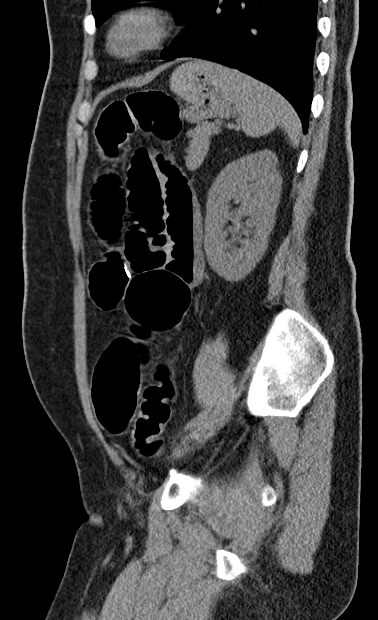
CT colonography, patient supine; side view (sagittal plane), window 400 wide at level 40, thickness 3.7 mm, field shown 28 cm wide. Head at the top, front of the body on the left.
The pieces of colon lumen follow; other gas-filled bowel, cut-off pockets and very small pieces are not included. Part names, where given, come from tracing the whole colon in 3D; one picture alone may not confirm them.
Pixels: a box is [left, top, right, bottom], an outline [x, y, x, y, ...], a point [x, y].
The plane lies 7 cm left of the midline. Colon lumen: 6 pieces.
1. Transverse colon: [90, 255, 129, 308]; 2.5 cm wide; a little fluid, tagged (700 HU), up to 5 mm deep, fluid at [123, 265, 129, 274].
2. Sigmoid colon: [92, 341, 137, 429]; 3.2 cm wide; filled with gas.
3. Left colic (splenic) flexure running into the transverse colon: outline [115, 102, 121, 102, 123, 104, 133, 129, 131, 131, 127, 130, 124, 133, 123, 140, 119, 141, 112, 151, 109, 151, 100, 142, 96, 130, 105, 110]; 2.2 cm wide; gas only.
4. Sigmoid colon: [126, 271, 189, 328]; 4.0 cm wide; no fluid.
5. Left colic (splenic) flexure: [127, 92, 178, 135]; 1.9 cm wide; filled with gas.
6. Sigmoid colon near the descending colon: outline [150, 388, 166, 389, 166, 393, 159, 398, 159, 402, 166, 405, 168, 408, 168, 413, 164, 421, 160, 419, 157, 422, 156, 432, 151, 432, 142, 438, 136, 437, 138, 420, 140, 419, 147, 422, 151, 418, 151, 415, 148, 412, 145, 412, 143, 408, 143, 404, 150, 399, 146, 396, 146, 392]; 1.2 cm wide; gas-filled, no fluid.